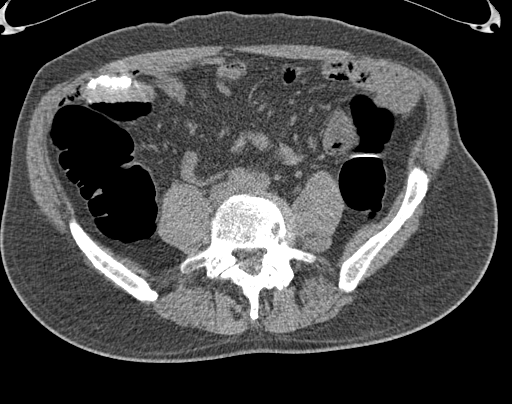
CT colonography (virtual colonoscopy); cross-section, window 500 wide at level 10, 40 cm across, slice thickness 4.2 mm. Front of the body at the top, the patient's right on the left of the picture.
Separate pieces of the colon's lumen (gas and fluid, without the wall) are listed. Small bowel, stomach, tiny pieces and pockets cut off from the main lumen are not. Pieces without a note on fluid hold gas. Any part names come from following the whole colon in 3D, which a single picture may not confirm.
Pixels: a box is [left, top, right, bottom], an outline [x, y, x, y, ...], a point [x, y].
Position: prone (lying on the front), as the fluid layers on the front side.
Height: about 2 cm below the iliac crests. 4 separate pieces of colon lumen.
Upper cecum or lowest ascending colon, on the patient's right, at outline [69, 106, 88, 110, 128, 135, 132, 148, 127, 157, 131, 159, 119, 163, 115, 170, 121, 173, 137, 166, 148, 175, 156, 209, 149, 235, 116, 238, 99, 227, 97, 220, 108, 218, 110, 213, 93, 214, 89, 202, 102, 196, 103, 188, 97, 186, 87, 198, 82, 194, 86, 184, 79, 185, 80, 178, 74, 181, 68, 174, 71, 168, 60, 162, 61, 155, 70, 149, 60, 147, 52, 132, 57, 114]: 4.3 cm wide. Cecum, on the patient's right, at [93, 78, 147, 118]: 2.7 cm wide, fluid fills about 65%, near 150 HU, up to 22 mm deep, fluid at [94, 78, 147, 105]. Junction of the sigmoid and descending colon, on the patient's left, at [340, 158, 384, 210]: 3.1 cm wide, gas, with bright residue at its wall. Junction of the sigmoid and descending colon, on the patient's left, at outline [358, 98, 366, 99, 376, 112, 385, 112, 390, 119, 391, 123, 387, 138, 380, 143, 380, 148, 377, 150, 372, 151, 362, 148, 363, 136, 355, 121, 353, 112, 353, 104]: 2.4 cm wide.